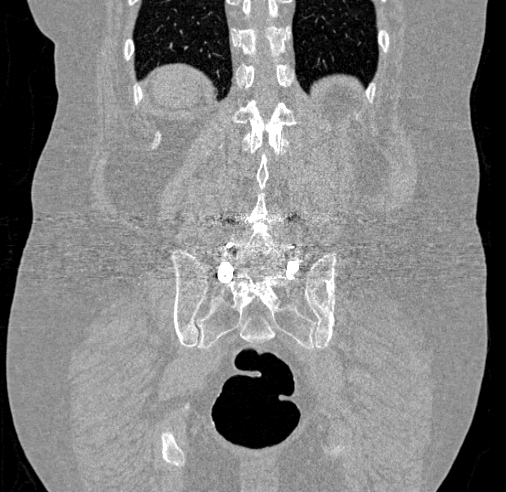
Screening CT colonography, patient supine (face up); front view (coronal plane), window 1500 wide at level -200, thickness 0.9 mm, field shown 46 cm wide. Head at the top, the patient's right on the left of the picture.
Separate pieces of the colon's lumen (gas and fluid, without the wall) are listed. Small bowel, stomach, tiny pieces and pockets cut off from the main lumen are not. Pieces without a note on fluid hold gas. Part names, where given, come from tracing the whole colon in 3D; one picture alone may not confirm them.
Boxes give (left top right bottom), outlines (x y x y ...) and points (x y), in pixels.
One piece of colon lumen.
1. Rectum near the sigmoid colon, across the midline: (212 350 299 448); 6.0 cm wide.